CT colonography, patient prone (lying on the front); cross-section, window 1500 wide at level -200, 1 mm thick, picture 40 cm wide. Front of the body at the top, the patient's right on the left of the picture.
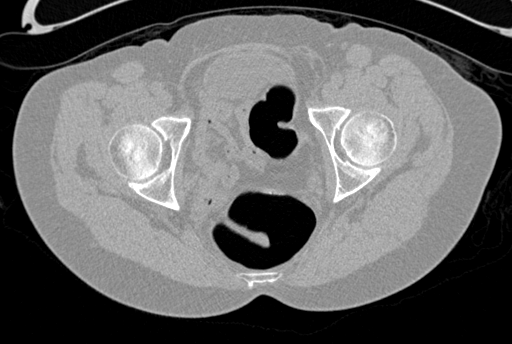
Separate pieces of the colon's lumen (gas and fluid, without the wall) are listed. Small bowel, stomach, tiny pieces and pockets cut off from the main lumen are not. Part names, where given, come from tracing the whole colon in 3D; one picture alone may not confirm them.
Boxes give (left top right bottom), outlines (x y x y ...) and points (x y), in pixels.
Level: about 14 cm below the top of the iliac crests. 2 separate pieces of colon lumen.
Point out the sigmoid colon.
Near the midline, (249 87 296 157), 2.3 cm wide, no fluid.
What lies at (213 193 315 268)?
Rectum near the sigmoid colon, 3.7 cm wide, gas-filled, no fluid.